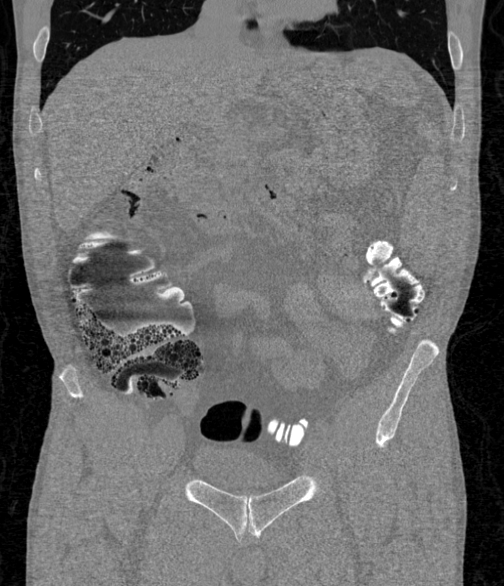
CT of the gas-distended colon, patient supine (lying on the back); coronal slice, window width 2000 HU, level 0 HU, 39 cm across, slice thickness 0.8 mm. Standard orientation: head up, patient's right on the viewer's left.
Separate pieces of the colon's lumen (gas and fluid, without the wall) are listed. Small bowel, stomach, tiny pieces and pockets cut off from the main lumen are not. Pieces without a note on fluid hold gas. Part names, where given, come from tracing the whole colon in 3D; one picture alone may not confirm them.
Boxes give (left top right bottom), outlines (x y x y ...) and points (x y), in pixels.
Colon lumen: 6 pieces.
1. Colonic loop, on the patient's right: outline (93 232 123 238 126 250 146 255 153 266 135 276 166 274 167 281 182 292 179 301 189 303 192 319 187 334 152 340 144 349 117 360 104 372 94 359 101 350 89 347 81 327 81 323 94 316 91 312 78 315 77 308 85 303 73 300 75 291 95 286 73 287 70 281 82 240); 5.6 cm wide; both gas and fluid.
2. Colonic loop, on the patient's right: outline (179 341 182 342 179 343 181 346 190 344 195 351 198 349 199 357 203 360 199 377 179 379 177 388 163 383 164 388 161 390 164 395 136 391 134 383 131 384 129 392 121 391 112 384 113 377 122 370 121 366 130 365 128 362 141 362 140 358 143 361 149 357 152 360 155 355 158 359 169 362 169 355 175 351 171 349 167 354 165 351 161 352 166 345 171 349); 2.5 cm wide; both gas and fluid.
3. Colonic loop, near the midline: (201 402 244 440); 2.8 cm wide.
4. Colonic loop, near the midline: outline (253 411 255 411 258 414 260 429 257 436 253 440 246 441 244 437 247 428 251 422); 0.9 cm wide.
5. Colonic loop, on the patient's left: outline (273 419 276 419 280 423 284 423 286 425 306 422 307 425 304 428 304 435 301 442 298 445 291 446 285 442 276 441 275 436 267 429 269 422); 1.6 cm wide; fluid-filled, almost no gas, tagged bright, near 1070 HU.
6. Colonic loop, on the patient's left: outline (376 241 389 243 392 247 390 255 398 258 401 263 398 269 407 271 415 279 414 284 419 285 423 291 423 297 416 304 415 316 408 321 404 318 401 327 393 325 390 321 393 313 380 303 381 297 376 294 376 287 387 281 381 281 378 276 372 284 364 281 364 276 372 266 366 258 367 250); 2.9 cm wide; fluid-filled, almost no gas, tagged bright, near 650 HU.